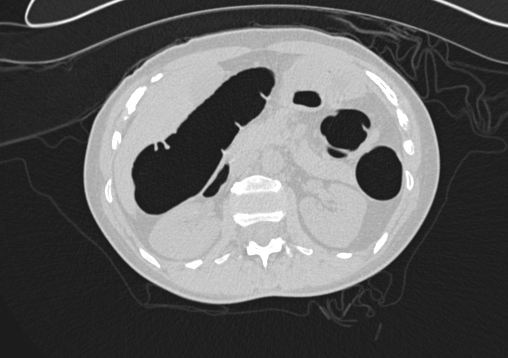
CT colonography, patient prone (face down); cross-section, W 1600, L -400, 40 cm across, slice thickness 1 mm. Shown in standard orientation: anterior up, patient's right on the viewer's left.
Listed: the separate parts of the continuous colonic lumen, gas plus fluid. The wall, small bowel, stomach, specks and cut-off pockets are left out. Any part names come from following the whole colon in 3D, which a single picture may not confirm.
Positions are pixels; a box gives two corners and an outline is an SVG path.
The slice lies about 11 cm above the iliac crests. The open lumen of the colon shows in 4 places.
1. Transverse colon running into the right colic (hepatic) flexure, on the patient's right: outline M256 68L270 71L273 85L267 95L259 92L265 102L254 117L242 125L233 122L238 130L229 144L220 149L221 157L203 186L163 212L142 209L135 198L132 176L139 154L150 145L157 151L159 142L168 150L170 145L165 140L223 83Z; 4.5 cm wide; filled with gas.
2. Transverse colon, on the patient's left: x1=321 y1=110 x2=369 y2=149; 2.6 cm wide; filled with gas.
3. Transverse colon, on the patient's left: x1=328 y1=149 x2=344 y2=157; 0.5 cm wide; gas-filled, no fluid.
4. Descending colon, on the patient's left: x1=356 y1=147 x2=401 y2=199; 3.5 cm wide; filled with gas.